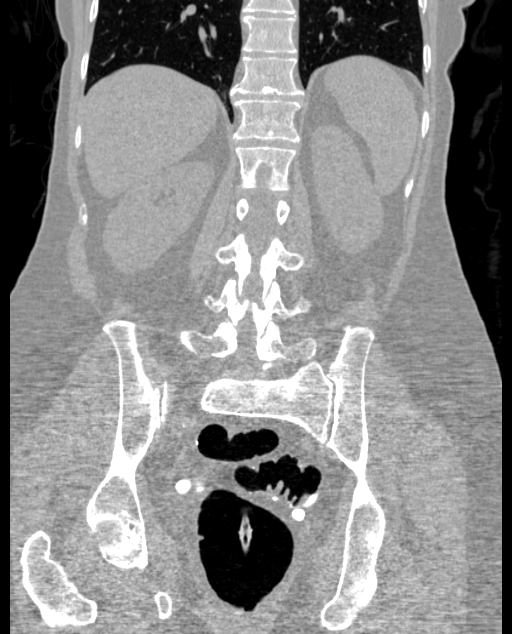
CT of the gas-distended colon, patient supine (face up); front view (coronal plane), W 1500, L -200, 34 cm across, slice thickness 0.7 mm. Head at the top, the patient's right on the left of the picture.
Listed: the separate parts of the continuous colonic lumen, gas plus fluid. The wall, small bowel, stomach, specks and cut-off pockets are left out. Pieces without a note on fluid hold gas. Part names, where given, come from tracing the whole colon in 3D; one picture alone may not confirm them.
Boxes give (left top right bottom), outlines (x y x y ...) and points (x y), in pixels.
Colon lumen: 3 pieces.
1. Sigmoid colon near the rectum, near the midline: (198 424 277 460); 1.9 cm wide.
2. Rectum, near the midline: (198 490 292 610) (without the non-lumen island at outline (241 507 251 508 248 511 248 515 253 532 249 551 246 554 242 552 237 534 241 518)); 3.4 cm wide; gas-filled; some tagged residue lies along the wall.
3. Sigmoid colon, near the midline: outline (285 456 294 458 295 464 302 474 308 467 317 470 319 481 315 490 304 491 299 497 294 494 289 498 291 490 288 486 281 494 283 487 286 486 282 479 279 479 273 488 268 483 264 489 257 486 256 491 251 491 239 483 235 477 238 468 254 469 258 473 261 463 275 464); 1.5 cm wide; gas, with bright residue at its wall.